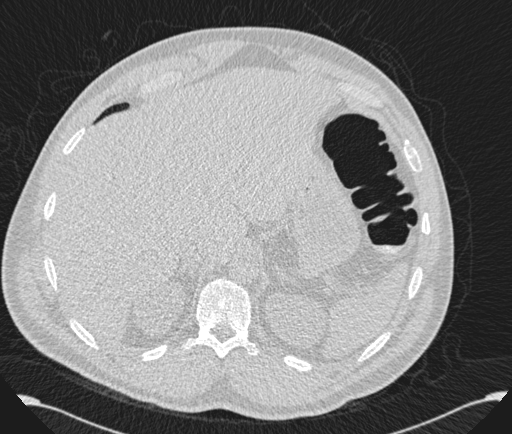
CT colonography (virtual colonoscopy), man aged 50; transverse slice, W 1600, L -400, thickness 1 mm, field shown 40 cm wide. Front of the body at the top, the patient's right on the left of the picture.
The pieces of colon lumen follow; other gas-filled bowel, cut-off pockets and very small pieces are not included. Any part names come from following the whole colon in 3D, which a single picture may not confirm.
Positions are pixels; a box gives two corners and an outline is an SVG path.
The fluid lies against the posterior wall of the bowel, so the patient is supine.
Height: about 16 cm above the top of the iliac crests. One piece of colon lumen.
1. Left colic (splenic) flexure running into the transverse colon, on the patient's left: outline M352 114L377 123L385 137L377 144H386L395 161V166L385 174L394 176L403 186L396 196L409 194L412 198L400 207L405 212L414 210L416 221L413 225L405 223L408 232L403 247L395 252L377 250L368 230L369 224L379 223L391 213L365 220L362 215L381 202L363 208L355 205L352 194L364 186H345L334 160L323 147L326 126L340 116Z; 4.0 cm wide; under 5% fluid, near 140 HU, up to 7 mm deep, fluid at x1=374 y1=244 x2=403 y2=252.
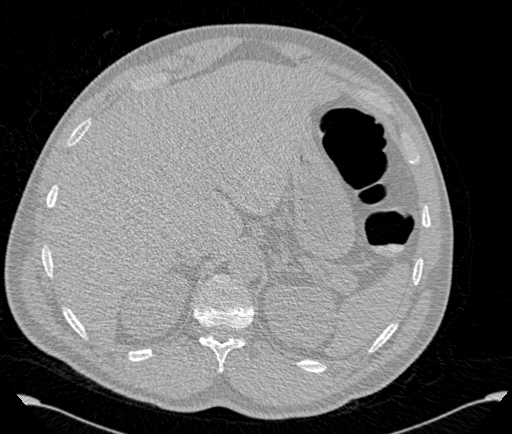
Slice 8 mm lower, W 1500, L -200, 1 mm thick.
The open lumen of the colon shows in 3 places.
1. Transverse colon near the left colic (splenic) flexure, on the patient's left: x1=321 y1=108 x2=386 y2=188; 4.4 cm wide; filled with gas.
2. Left colic (splenic) flexure, on the patient's left: x1=359 y1=185 x2=384 y2=203; 1.2 cm wide; filled with gas.
3. Descending colon near the left colic (splenic) flexure, on the patient's left: x1=365 y1=212 x2=413 y2=251; 3.0 cm wide; about 15% fluid, near 190 HU, up to 7 mm deep, fluid at x1=372 y1=243 x2=403 y2=251.
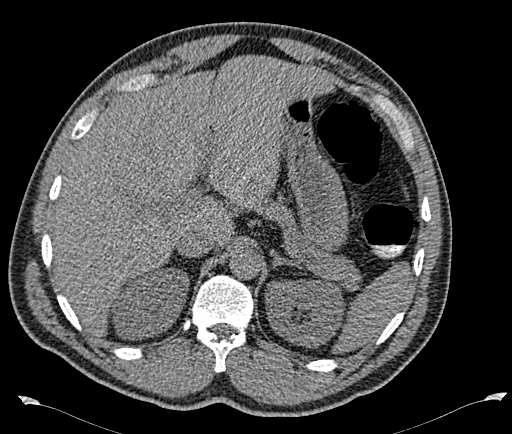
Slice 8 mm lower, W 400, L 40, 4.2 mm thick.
The open lumen of the colon shows in 2 places.
1. Transverse colon near the left colic (splenic) flexure, on the patient's left: x1=319 y1=105 x2=379 y2=180; 4.0 cm wide; gas-filled, no fluid.
2. Descending colon near the left colic (splenic) flexure, on the patient's left: x1=364 y1=205 x2=410 y2=257; 3.0 cm wide; 20% of it is fluid, near 170 HU, up to 12 mm deep, fluid at x1=371 y1=243 x2=405 y2=257.